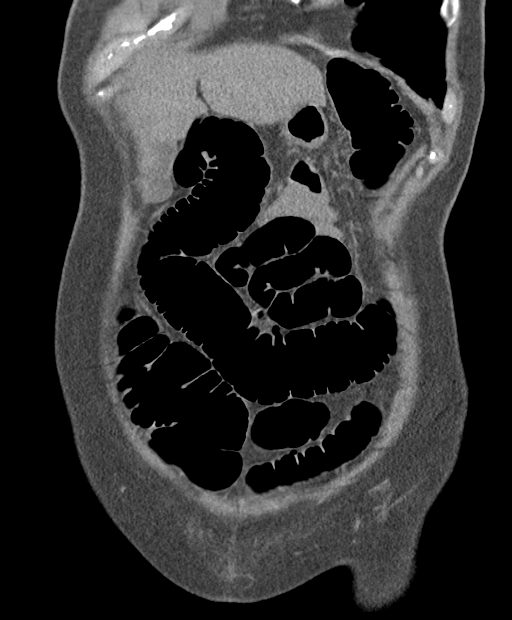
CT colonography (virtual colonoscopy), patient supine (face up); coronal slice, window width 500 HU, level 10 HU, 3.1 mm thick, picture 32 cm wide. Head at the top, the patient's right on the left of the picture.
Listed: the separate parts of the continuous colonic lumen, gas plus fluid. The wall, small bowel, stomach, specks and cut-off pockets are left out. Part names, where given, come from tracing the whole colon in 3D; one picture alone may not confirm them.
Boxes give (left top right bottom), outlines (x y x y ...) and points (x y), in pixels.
The open lumen of the colon shows in 6 places.
1. Upper cecum or lowest ascending colon, on the patient's right: outline (141 318 149 319 154 324 155 331 137 344 123 351 120 341 120 334 122 330 134 320); 1.3 cm wide; filled with gas.
2. Cecum near the ascending colon, on the patient's right: outline (158 336 166 344 137 370 149 373 169 347 182 343 208 367 178 390 214 371 219 379 207 394 224 383 230 388 224 396 238 398 246 410 238 449 215 448 237 453 240 460 225 486 197 481 154 444 153 434 174 428 179 419 157 424 153 418 146 426 133 418 142 401 126 399 135 386 123 385 130 373 123 369 124 359); 3.4 cm wide; filled with gas.
3. Transverse colon running into the right colic (hepatic) flexure, across the midline: outline (209 118 240 123 260 142 256 157 264 161 268 177 257 212 207 253 189 254 177 246 178 251 154 251 156 260 191 259 192 268 205 264 245 307 249 321 243 331 255 330 252 343 266 334 275 347 278 333 286 347 288 334 301 330 317 339 316 329 329 323 355 324 364 333 358 316 377 307 392 320 393 345 369 378 348 377 340 390 312 387 308 396 293 395 289 387 284 399 271 403 248 399 216 367 205 342 190 338 182 324 173 326 158 298 146 294 140 264 156 225 170 217 170 209 180 212 179 201 189 206 189 196 199 201 194 188 206 188 204 181 215 180 206 174 220 168 211 164 217 154 201 148 204 167 193 163 201 173 198 180 183 185 175 173 192 129); 3.8 cm wide; no fluid.
4. Sigmoid colon, on the patient's left: outline (364 404 372 407 377 422 367 441 352 456 330 467 319 468 286 481 265 486 250 481 253 469 270 465 275 473 276 462 289 456 292 451 295 451 292 456 297 468 301 465 299 456 305 460 309 450 318 448 326 455 323 444 325 439 335 437 341 424 351 423 356 407); 1.8 cm wide; no fluid.
5. Sigmoid colon, near the midline: (253 400 327 446); 2.6 cm wide; no fluid.
6. Transverse colon near the splenic flexure, on the patient's left: outline (332 60 343 60 377 73 388 83 386 89 396 96 388 107 400 106 398 112 404 111 411 119 406 127 411 139 396 140 401 153 384 173 359 177 354 172 351 159 368 147 354 146 352 129 342 121 328 85); 3.3 cm wide; no fluid.